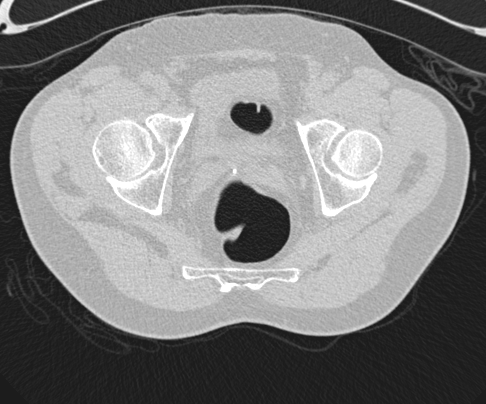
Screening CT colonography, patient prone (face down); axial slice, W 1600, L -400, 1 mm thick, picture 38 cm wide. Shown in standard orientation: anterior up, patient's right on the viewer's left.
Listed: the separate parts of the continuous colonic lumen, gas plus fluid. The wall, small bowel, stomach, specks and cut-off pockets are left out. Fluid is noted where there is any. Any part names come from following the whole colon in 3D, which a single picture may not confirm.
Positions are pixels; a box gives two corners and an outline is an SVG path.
Height: about 12 cm below the iliac crests. The open lumen of the colon shows in 2 places.
1. Rectum, near the midline: x1=215 y1=183 x2=289 y2=261; 3.5 cm wide.
2. Loop of colon, near the midline: x1=231 y1=103 x2=271 y2=132; 1.8 cm wide.